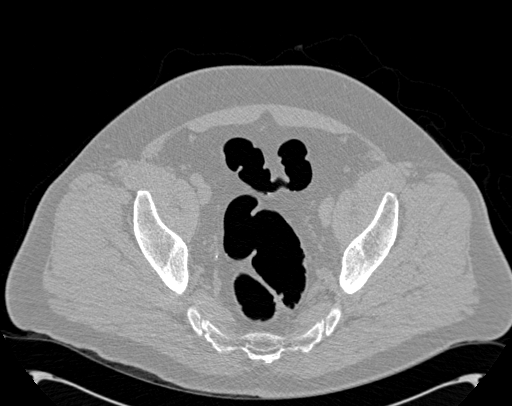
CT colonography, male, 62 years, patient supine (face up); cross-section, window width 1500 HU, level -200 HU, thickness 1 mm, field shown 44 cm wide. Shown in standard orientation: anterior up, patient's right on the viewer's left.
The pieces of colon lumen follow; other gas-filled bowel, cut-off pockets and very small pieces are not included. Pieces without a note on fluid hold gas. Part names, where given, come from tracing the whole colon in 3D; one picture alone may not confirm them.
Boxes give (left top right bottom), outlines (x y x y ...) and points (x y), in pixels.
Level: about 11 cm below the top of the iliac crests. 4 separate pieces of colon lumen.
1. Sigmoid colon, near the midline: outline (235 138 249 141 253 148 259 149 263 158 261 167 268 170 269 181 274 183 280 180 284 185 281 184 272 191 259 190 239 176 239 172 243 169 241 164 235 170 231 169 226 161 224 147 229 140); 2.3 cm wide.
2. Sigmoid colon near the rectum, near the midline: outline (244 195 256 200 249 212 251 217 263 210 275 212 298 239 303 255 304 286 292 307 284 303 283 292 277 293 256 271 252 264 256 248 242 258 231 257 225 251 225 213 234 199); 3.9 cm wide.
3. Rectum, near the midline: (235 275 274 320); 2.6 cm wide.
4. Sigmoid colon, on the patient's left: (278 140 311 190); 2.0 cm wide.